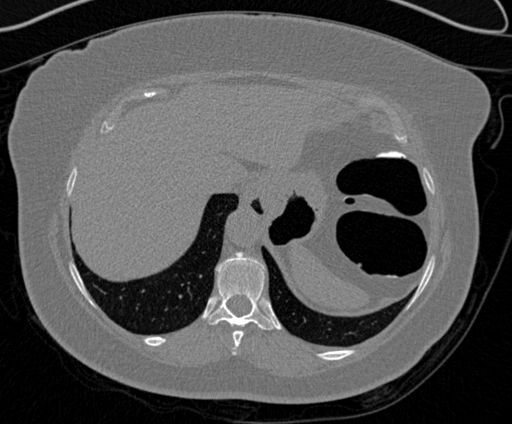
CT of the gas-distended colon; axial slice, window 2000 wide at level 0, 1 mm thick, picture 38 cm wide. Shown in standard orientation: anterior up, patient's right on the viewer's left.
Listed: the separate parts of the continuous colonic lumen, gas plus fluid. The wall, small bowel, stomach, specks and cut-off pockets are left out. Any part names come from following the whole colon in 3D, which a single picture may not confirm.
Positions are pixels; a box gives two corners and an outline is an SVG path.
Patient prone (face down): fluid settles along the anterior wall.
Height: about 17 cm above the top of the iliac crests. 2 separate pieces of colon lumen.
1. Left colic (splenic) flexure running into the transverse colon, on the patient's left: outline M391 151L404 154L416 168L425 205L415 214L401 212L382 197L366 192L345 193L338 187L337 176L347 165L354 161L371 160L380 153Z; 3.5 cm wide; 5% of it is fluid, contrast-tagged, about 840 HU, up to 8 mm deep, fluid at x1=374 y1=151 x2=407 y2=160.
2. Descending colon near the left colic (splenic) flexure, on the patient's left: x1=337 y1=211 x2=426 y2=275; 4.3 cm wide; filled with gas.